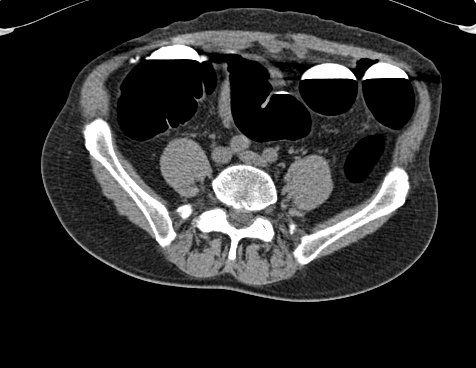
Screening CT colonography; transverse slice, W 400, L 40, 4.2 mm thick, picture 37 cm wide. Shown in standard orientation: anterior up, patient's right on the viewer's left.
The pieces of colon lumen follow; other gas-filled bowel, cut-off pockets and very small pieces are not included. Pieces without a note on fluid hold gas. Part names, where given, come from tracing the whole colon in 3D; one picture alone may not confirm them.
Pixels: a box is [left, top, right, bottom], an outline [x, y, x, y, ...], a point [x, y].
Position: prone (face down), as the fluid layers on the front side.
Level: about 2 cm below the top of the iliac crests. The open lumen of the colon shows in 5 places.
1. Colon, on the patient's right: [120, 45, 213, 137]; 4.8 cm wide; about 10% fluid, tagged (890 HU), up to 15 mm deep, fluid at [146, 45, 205, 63].
2. Colon, near the midline: outline [231, 57, 256, 66, 265, 74, 264, 81, 269, 90, 258, 105, 260, 110, 268, 106, 274, 95, 290, 96, 303, 108, 308, 119, 304, 134, 296, 138, 256, 139, 238, 126, 233, 111, 235, 74, 227, 60]; 3.1 cm wide.
3. Colon, on the patient's left: [301, 64, 355, 114]; 3.9 cm wide; fluid fills about 30%, tagged (920 HU), up to 13 mm deep, fluid at [303, 64, 355, 80].
4. Colon, on the patient's left: outline [367, 140, 377, 141, 379, 144, 378, 150, 364, 171, 359, 176, 354, 176, 350, 173, 348, 168, 350, 158, 360, 144]; 1.5 cm wide.
5. Colon, on the patient's left: [364, 64, 412, 126]; 3.6 cm wide; fluid fills about 20%, tagged (930 HU), up to 14 mm deep, fluid at [364, 64, 406, 81].